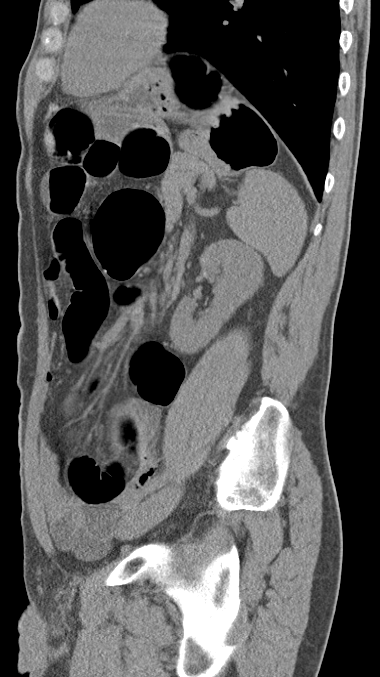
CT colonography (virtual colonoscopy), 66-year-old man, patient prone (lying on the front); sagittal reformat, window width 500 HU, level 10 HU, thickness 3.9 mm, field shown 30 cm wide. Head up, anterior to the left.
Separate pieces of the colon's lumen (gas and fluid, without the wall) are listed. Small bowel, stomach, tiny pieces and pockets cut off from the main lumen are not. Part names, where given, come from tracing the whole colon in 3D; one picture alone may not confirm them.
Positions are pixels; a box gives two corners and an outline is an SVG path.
The plane lies 6 cm left of the midline. 3 separate pieces of colon lumen.
1. Loop of colon: x1=94 y1=189 x2=163 y2=279; 5.3 cm wide; gas-filled, no fluid.
2. Loop of colon: x1=132 y1=343 x2=183 y2=404; 3.1 cm wide; gas only.
3. Loop of colon: x1=174 y1=58 x2=217 y2=103; 2.2 cm wide; filled with gas.